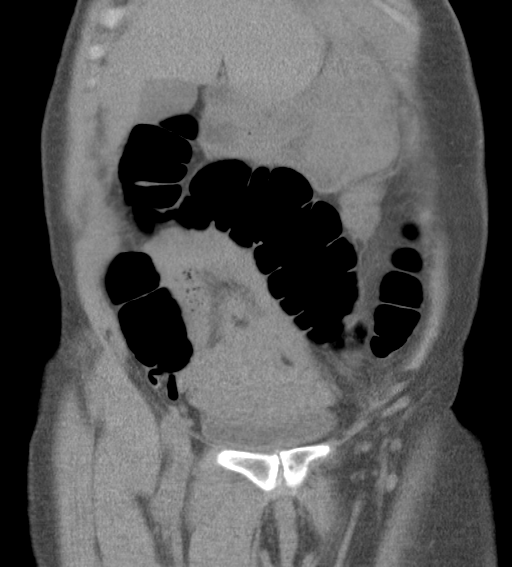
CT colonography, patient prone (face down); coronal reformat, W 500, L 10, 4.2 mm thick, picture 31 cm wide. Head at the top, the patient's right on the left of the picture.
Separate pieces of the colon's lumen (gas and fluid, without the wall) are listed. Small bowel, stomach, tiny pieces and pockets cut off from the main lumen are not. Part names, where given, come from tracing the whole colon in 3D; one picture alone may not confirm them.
In pixels: boxes by their left, top, right and bottom edges, outlines as x,y pairs in turn, points as (x, y).
9 separate pieces of colon lumen.
| Part | Side | Place | Width | Content |
| --- | --- | --- | --- | --- |
| cecum | on the patient's right | (l=110, t=253, r=156, b=301) | 2.2 cm | no fluid |
| transverse colon | on the patient's right | (l=121, t=125, r=188, b=180) | 2.6 cm | no fluid |
| cecum | on the patient's right | (l=121, t=291, r=188, b=369) | 3.2 cm | filled with gas |
| transverse colon | on the patient's right | (l=128, t=187, r=178, b=207) | 1.1 cm | gas only |
| transverse colon near the hepatic flexure | on the patient's right | (l=166, t=120, r=192, b=136) | 0.8 cm | filled with gas |
| transverse colon | across the midline | outline (224,163,248,171,245,191,255,172,265,171,269,184,274,171,288,169,310,191,298,211,309,205,310,213,321,203,336,213,339,231,320,248,344,241,352,259,341,275,349,275,345,293,350,295,325,333,300,321,305,306,291,313,284,303,288,296,273,290,272,275,284,265,262,268,257,254,262,238,245,243,232,234,231,224,220,226,213,216,192,223,179,215,193,198,197,176) | 3.5 cm | gas only |
| transverse colon | on the patient's left | outline (384,306,415,312,416,318,400,345,388,350,379,349,377,353,372,347,372,342,375,338,379,340,383,338,376,330,377,314,380,308) | 1.9 cm | gas-filled, no fluid |
| transverse colon | on the patient's left | (l=384, t=273, r=417, b=305) | 1.7 cm | gas only |
| transverse colon | on the patient's left | (l=399, t=255, r=414, b=267) | 0.7 cm | gas only |